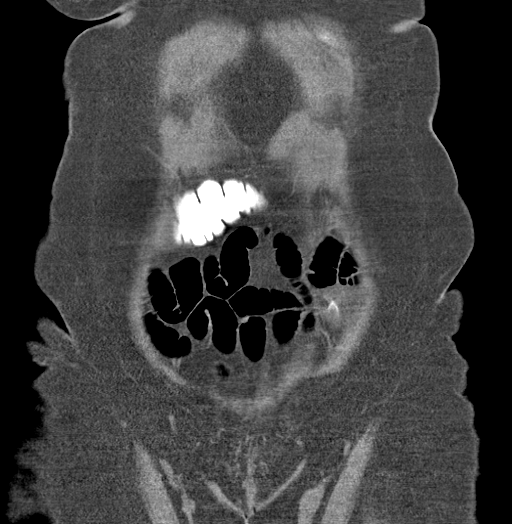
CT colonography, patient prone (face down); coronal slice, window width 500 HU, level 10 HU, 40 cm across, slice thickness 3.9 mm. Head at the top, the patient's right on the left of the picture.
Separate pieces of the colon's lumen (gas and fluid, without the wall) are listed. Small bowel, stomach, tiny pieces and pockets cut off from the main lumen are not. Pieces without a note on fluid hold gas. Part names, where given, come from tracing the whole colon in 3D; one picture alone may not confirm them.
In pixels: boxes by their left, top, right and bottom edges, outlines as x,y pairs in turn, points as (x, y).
One piece of colon lumen.
1. Transverse colon, on the patient's right: outline (206,182,215,182,222,186,229,182,240,184,252,191,254,199,251,205,240,210,236,216,223,219,222,227,214,231,210,238,196,243,183,232,182,209,187,199); 3.2 cm wide; filled with fluid, contrast-tagged, about 820 HU.